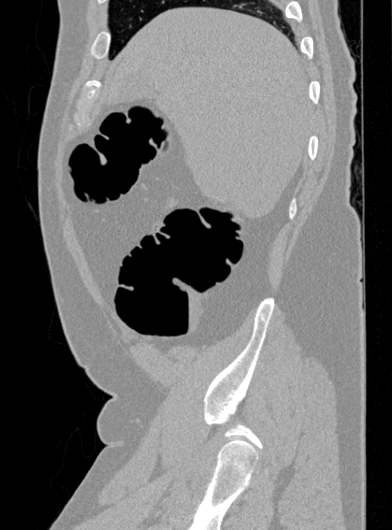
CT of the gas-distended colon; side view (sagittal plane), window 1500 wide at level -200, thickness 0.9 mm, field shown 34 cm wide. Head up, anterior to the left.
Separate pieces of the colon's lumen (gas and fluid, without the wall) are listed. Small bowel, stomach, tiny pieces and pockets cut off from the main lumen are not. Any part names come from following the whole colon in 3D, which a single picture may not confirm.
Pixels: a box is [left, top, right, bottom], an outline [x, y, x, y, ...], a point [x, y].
Patient supine (lying on the back): fluid settles along the posterior wall.
The plane lies 11 cm right of the midline. 2 separate pieces of colon lumen.
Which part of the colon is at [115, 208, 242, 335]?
Cecum near the ascending colon, 5.0 cm wide, about 5% fluid, not tagged, about 20 HU, up to 21 mm deep, fluid at [186, 292, 210, 332].
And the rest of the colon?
Transverse colon running into the right colic (hepatic) flexure, outline [132, 107, 146, 108, 160, 119, 165, 137, 159, 147, 149, 137, 147, 142, 155, 154, 140, 164, 136, 179, 126, 192, 120, 192, 114, 199, 106, 196, 99, 203, 84, 192, 86, 200, 82, 200, 75, 192, 69, 164, 73, 150, 86, 144, 98, 155, 99, 164, 105, 165, 108, 160, 97, 149, 95, 136, 110, 138, 100, 127, 112, 113, 122, 113, 125, 122, 130, 123], 3.5 cm wide, gas only.